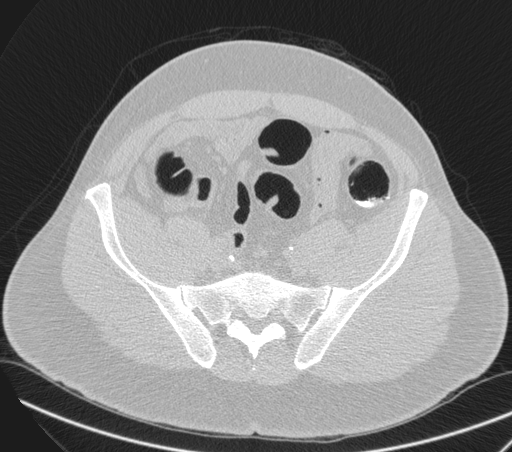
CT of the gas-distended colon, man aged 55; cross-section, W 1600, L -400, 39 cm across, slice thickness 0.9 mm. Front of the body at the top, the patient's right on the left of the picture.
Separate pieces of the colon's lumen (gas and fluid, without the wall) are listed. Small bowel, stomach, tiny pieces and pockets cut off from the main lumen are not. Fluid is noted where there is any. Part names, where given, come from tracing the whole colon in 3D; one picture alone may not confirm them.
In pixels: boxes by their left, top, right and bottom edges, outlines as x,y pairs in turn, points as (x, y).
Position: supine (face up), as the fluid layers on the back side.
Level: about 7 cm below the iliac crests. 4 separate pieces of colon lumen.
Cecum, on the patient's right, at outline (166,154,171,154,170,156,172,159,179,158,183,164,183,166,171,174,169,177,171,179,185,170,187,170,190,174,190,180,187,186,180,192,178,191,175,193,165,189,159,181,159,173,157,173,157,169,159,167,159,162): 1.4 cm wide. Sigmoid colon, near the midline, at outline (266,173,281,176,290,183,299,201,297,209,292,216,291,214,289,217,281,216,273,209,280,199,277,193,274,193,264,201,256,195,255,185,260,176): 1.7 cm wide. Sigmoid colon, near the midline, at (l=259, t=120, r=310, b=164): 2.7 cm wide. Sigmoid-descending junction, on the patient's left, at (l=349, t=161, r=387, b=206): 2.5 cm wide, fluid fills about 15%, tagged (400 HU), up to 9 mm deep, fluid at (l=355, t=195, r=384, b=206).
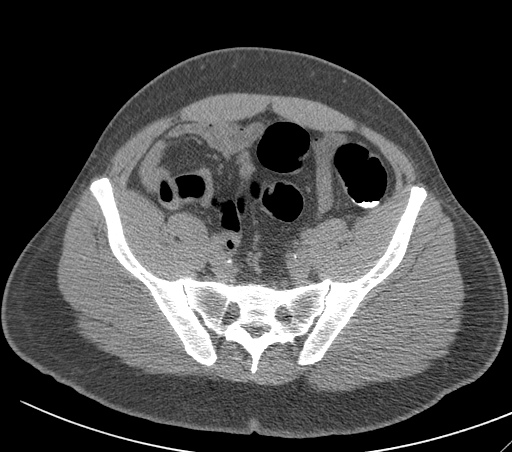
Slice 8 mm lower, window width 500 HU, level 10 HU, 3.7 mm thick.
Colon lumen: 3 pieces.
Sigmoid colon, near the midline, at (l=259, t=123, r=307, b=170): 2.8 cm wide. Sigmoid colon, near the midline, at outline (287,187,290,187,297,192,301,200,301,205,298,213,290,220,285,220,282,217,276,214,272,208,264,203,264,196,265,195,264,199,268,203,277,189,277,192,282,194): 2.0 cm wide. Sigmoid colon, on the patient's left, at outline (350,145,366,151,365,157,360,163,361,166,369,166,373,158,377,160,380,170,384,172,383,190,377,198,377,203,372,206,358,204,356,197,349,192,351,189,347,183,349,181,343,176,336,162,339,151): 2.6 cm wide, about 5% fluid, tagged bright, near 720 HU, up to 6 mm deep, fluid at (l=358, t=199, r=377, b=206).
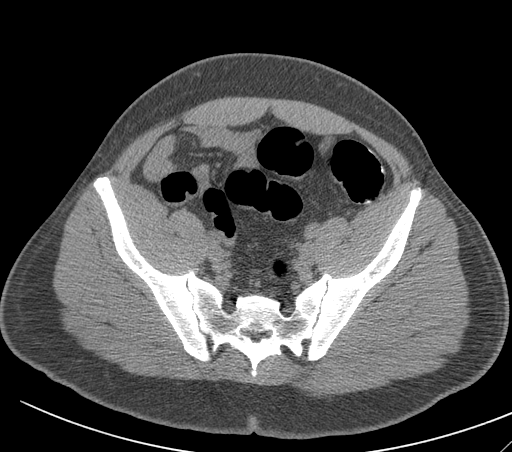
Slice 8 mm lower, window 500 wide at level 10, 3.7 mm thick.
The open lumen of the colon shows in 3 places.
Sigmoid colon, near the midline, at outline (255,171,264,178,262,191,265,195,270,190,271,182,286,187,293,191,299,199,301,206,299,210,286,218,277,218,273,209,260,209,253,204,238,202,231,198,227,190,229,178,238,172,248,176): 2.1 cm wide. Sigmoid colon, near the midline, at (l=258, t=129, r=311, b=174): 2.6 cm wide. Sigmoid colon, on the patient's left, at (l=332, t=141, r=381, b=200): 2.8 cm wide.